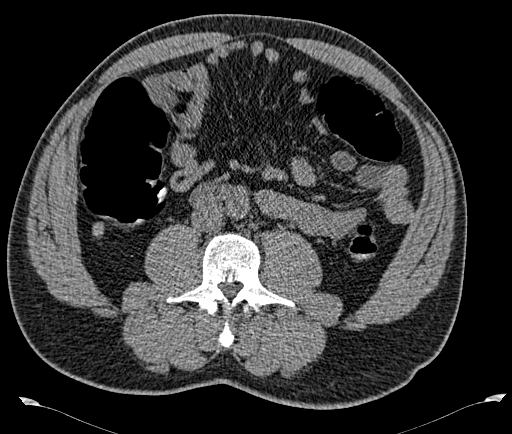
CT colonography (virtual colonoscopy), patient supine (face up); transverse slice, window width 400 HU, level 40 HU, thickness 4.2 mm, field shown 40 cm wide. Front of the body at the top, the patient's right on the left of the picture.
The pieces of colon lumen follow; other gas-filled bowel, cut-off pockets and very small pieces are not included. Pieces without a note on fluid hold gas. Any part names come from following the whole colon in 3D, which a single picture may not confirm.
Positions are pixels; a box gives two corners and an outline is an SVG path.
Height: about 4 cm above the top of the iliac crests. Colon lumen: 3 pieces.
1. Stretch from the ascending colon to the cecum, on the patient's right: x1=81 y1=79 x2=167 y2=232; 4.8 cm wide; under 5% fluid, contrast-tagged, about 260 HU, up to 12 mm deep, fluid at x1=156 y1=188 x2=166 y2=203.
2. Transverse colon, on the patient's left: outline M342 78L351 82L353 87L361 86L365 92H370L372 98L379 99L383 107L373 114L374 117L383 116L385 112L390 115L400 143L393 157L380 159L366 155L330 127L326 118L328 110H322L318 103L329 83Z; 3.6 cm wide.
3. Descending colon, on the patient's left: x1=351 y1=239 x2=375 y2=257; 1.4 cm wide; part gas, part fluid.